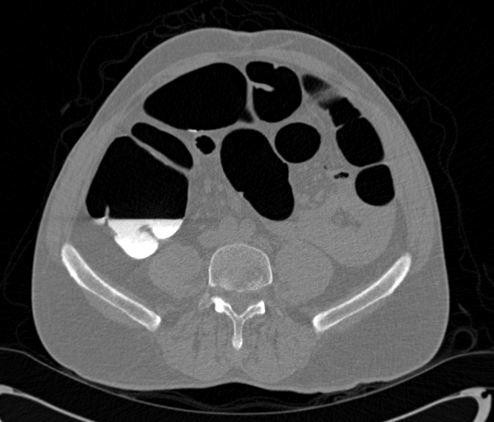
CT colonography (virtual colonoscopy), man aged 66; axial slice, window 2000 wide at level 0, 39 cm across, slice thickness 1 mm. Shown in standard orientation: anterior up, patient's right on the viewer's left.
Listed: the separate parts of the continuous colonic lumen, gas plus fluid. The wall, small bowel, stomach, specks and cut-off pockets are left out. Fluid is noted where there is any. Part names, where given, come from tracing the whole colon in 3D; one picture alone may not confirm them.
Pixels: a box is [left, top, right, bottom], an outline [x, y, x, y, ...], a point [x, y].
Position: supine (lying on the back), as the fluid layers on the posterior side.
Level: about 1 cm below the top of the iliac crests. Colon lumen: 4 pieces.
1. Colon, on the patient's right: outline [120, 137, 130, 138, 156, 160, 183, 175, 187, 182, 178, 229, 161, 241, 151, 255, 140, 260, 124, 252, 111, 227, 96, 222, 86, 203, 101, 161, 109, 146]; 6.5 cm wide; about 25% fluid, contrast-tagged, about 970 HU, up to 35 mm deep, fluid at [93, 216, 181, 260].
2. Colon, on the patient's right: outline [138, 123, 144, 123, 154, 127, 179, 140, 191, 157, 191, 166, 186, 167, 175, 162, 135, 136, 132, 133, 132, 128]; 1.6 cm wide.
3. Colon, on the patient's right: [144, 63, 251, 129]; 4.8 cm wide.
4. Colon, near the midline: [221, 129, 293, 219]; 4.1 cm wide.